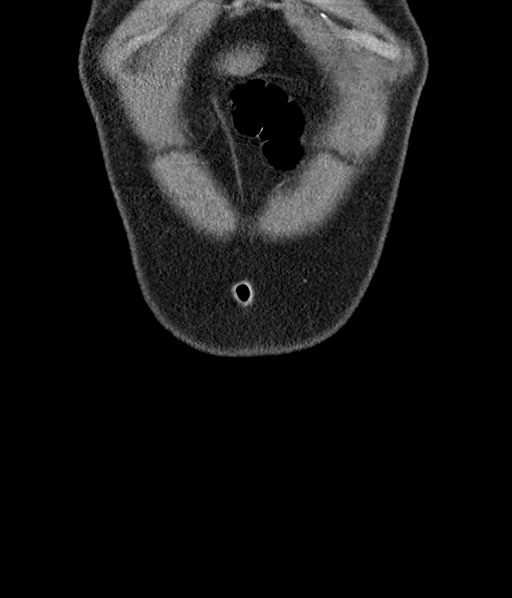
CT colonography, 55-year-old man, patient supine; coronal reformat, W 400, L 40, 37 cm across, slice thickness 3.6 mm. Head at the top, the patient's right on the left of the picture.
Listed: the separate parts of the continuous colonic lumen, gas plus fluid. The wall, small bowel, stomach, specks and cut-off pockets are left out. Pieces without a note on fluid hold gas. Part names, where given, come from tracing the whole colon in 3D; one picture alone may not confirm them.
Boxes give (left top right bottom), outlines (x y x y ...) and points (x y), in pixels.
One piece of colon lumen.
Transverse colon, near the midline, at outline (256 85 263 90 272 88 278 91 283 97 284 106 294 107 301 119 294 138 294 153 284 162 276 160 269 153 268 145 272 139 263 135 263 124 254 133 252 129 247 130 237 123 235 111 238 99 248 88): 2.6 cm wide.